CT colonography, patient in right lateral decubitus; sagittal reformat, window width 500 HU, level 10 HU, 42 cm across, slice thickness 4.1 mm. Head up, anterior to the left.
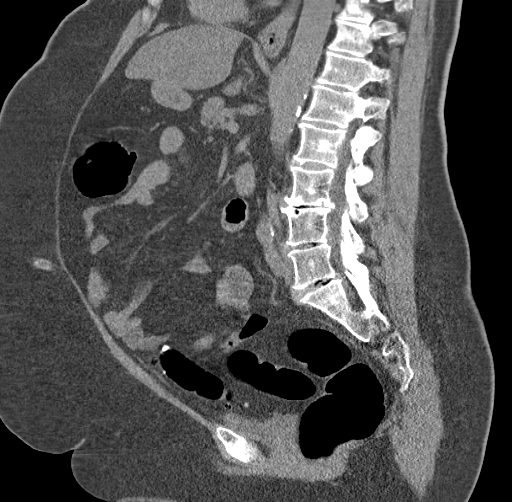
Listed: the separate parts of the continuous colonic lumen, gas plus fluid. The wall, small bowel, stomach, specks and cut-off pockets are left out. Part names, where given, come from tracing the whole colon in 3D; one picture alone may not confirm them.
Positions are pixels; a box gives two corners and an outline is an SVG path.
The plane lies in the midline. 5 separate pieces of colon lumen.
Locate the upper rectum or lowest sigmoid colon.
x1=291 y1=331 x2=349 y2=374, 3.0 cm wide, gas only.
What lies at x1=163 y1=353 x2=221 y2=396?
Sigmoid colon, 1.7 cm wide, almost all gas.
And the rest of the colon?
Transverse colon, x1=74 y1=145 x2=135 y2=196, 2.8 cm wide, filled with gas.
Sigmoid colon, outline M238 353L250 354L255 359L256 369L265 363L271 365L275 375L281 369L301 374L311 384L312 393L304 398L292 399L274 393L268 388L260 387L250 375L236 371L232 359Z, 2.1 cm wide, no fluid.
Rectum, outline M356 364L369 369L380 388L383 407L380 420L367 436L348 437L335 443L328 452L307 454L301 436L308 408L325 396H333L335 392L327 390L329 381Z, 4.2 cm wide, gas-filled, no fluid.